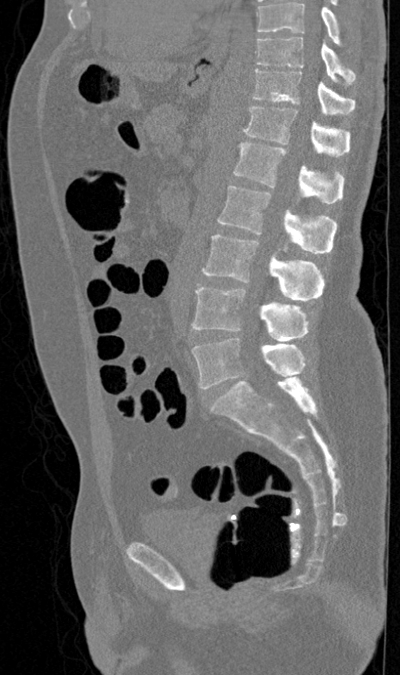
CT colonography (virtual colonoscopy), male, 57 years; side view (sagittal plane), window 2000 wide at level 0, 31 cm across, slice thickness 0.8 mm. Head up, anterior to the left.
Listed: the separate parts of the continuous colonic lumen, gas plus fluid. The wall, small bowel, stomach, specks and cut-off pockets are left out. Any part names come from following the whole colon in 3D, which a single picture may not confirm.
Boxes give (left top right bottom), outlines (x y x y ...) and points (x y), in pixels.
Patient supine (face up): fluid settles along the back wall.
The plane lies in the midline. Colon lumen: 6 pieces.
| Part | Place | Width | Content |
| --- | --- | --- | --- |
| loop of colon | (66 173 124 229) | 3.7 cm | filled with gas |
| loop of colon | (152 478 167 494) | 1.1 cm | gas-filled, no fluid |
| loop of colon | (192 466 218 500) | 1.8 cm | gas only |
| loop of colon | outline (269 495 295 497 299 502 298 515 280 516 287 525 286 570 270 577 250 575 232 582 226 589 218 585 212 578 212 569 219 536 230 522 231 540 225 541 234 546 243 541 237 537 240 512 246 507 259 508 256 500) | 3.7 cm | under 5% fluid, tagged (420 HU), up to 9 mm deep, fluid at (289 497 300 515) |
| loop of colon | outline (225 467 228 467 230 470 230 482 232 483 233 491 229 494 229 499 225 501 220 501 220 490 222 486 223 473) | 0.9 cm | no fluid |
| loop of colon | outline (246 452 256 454 275 466 289 482 296 484 296 492 274 489 272 487 274 479 271 473 265 478 262 489 251 495 243 493 238 482 240 477 237 475 238 470 235 467 235 462 240 455) | 2.4 cm | fluid fills about 5%, up to 7 mm deep, fluid at (289 482 297 492) |